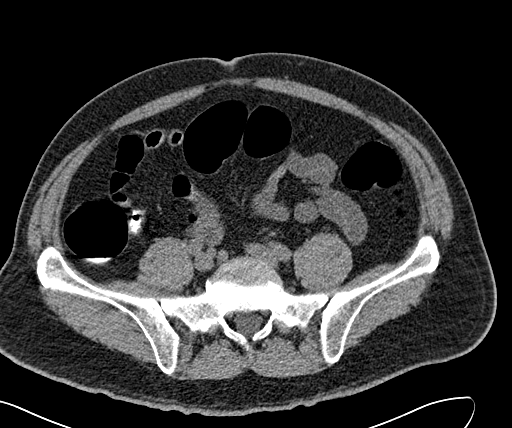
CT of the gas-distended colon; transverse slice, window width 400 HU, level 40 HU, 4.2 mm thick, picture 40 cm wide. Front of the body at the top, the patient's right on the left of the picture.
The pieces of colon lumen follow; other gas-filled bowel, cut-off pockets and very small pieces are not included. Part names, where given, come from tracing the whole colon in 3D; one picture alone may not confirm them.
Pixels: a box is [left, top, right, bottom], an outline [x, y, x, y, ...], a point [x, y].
Position: supine (lying on the back), as the fluid layers on the back side.
The slice lies about 4 cm below the top of the iliac crests. Colon lumen: 4 pieces.
| Part | Side | Place | Width | Content |
| --- | --- | --- | --- | --- |
| cecum | on the patient's right | [65, 203, 125, 262] | 4.2 cm | fluid fills about 5%, contrast-tagged, about 280 HU, up to 5 mm deep, fluid at [86, 256, 110, 262] |
| sigmoid colon | on the patient's right | [184, 103, 244, 171] | 3.7 cm | filled with gas |
| sigmoid colon | near the midline | [245, 107, 289, 155] | 3.3 cm | gas-filled, no fluid |
| sigmoid colon near the descending colon | on the patient's left | [343, 143, 398, 187] | 2.5 cm | gas-filled, no fluid |